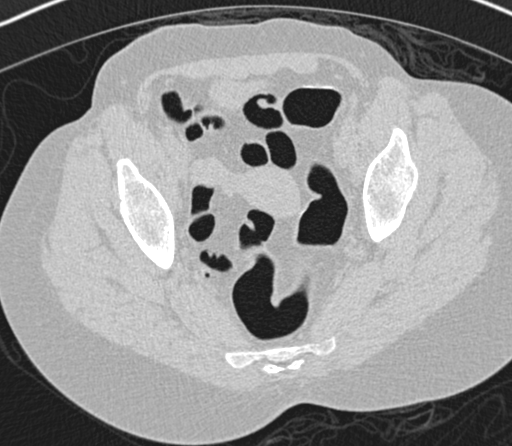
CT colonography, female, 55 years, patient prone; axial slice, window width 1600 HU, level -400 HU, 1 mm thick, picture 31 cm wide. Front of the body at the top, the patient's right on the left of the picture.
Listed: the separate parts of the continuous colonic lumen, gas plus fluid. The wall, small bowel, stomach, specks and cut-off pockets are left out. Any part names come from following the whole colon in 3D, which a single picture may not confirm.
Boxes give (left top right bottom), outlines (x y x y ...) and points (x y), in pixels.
Level: about 10 cm below the iliac crests. 3 separate pieces of colon lumen.
1. Rectum near the sigmoid colon, near the midline: outline (261 257 268 259 272 266 270 304 278 308 284 299 301 292 307 303 305 315 295 329 268 338 256 336 247 328 233 298 237 281); 2.2 cm wide; gas-filled, no fluid.
2. Sigmoid colon, on the patient's left: (284 85 339 126); 2.5 cm wide; about 5% fluid, tagged bright, near 220 HU, up to 3 mm deep, fluid at (317 85 334 89).
3. Sigmoid colon, on the patient's left: (298 166 346 243); 2.4 cm wide; filled with gas.